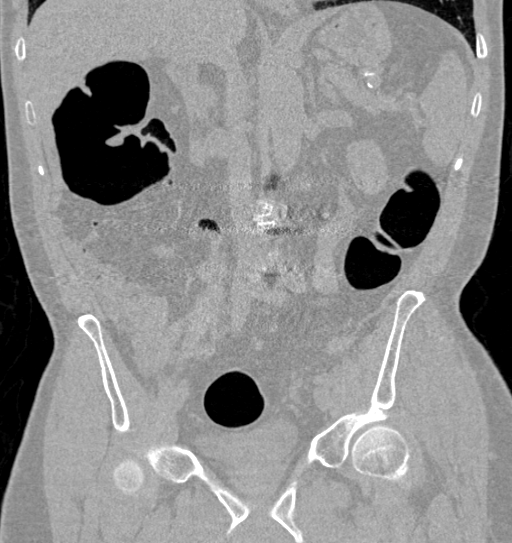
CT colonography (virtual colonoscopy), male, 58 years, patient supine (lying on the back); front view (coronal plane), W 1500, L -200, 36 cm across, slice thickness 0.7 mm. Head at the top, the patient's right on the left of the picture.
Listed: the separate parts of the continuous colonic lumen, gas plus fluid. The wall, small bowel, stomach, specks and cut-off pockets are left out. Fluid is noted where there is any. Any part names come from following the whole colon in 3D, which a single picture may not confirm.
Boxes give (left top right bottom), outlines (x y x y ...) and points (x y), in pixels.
4 separate pieces of colon lumen.
Stretch from the ascending colon to the cecum, on the patient's right, at outline (115 62 142 68 148 81 148 98 143 116 134 124 114 124 119 131 106 138 104 144 121 146 131 135 139 140 141 148 151 142 161 154 166 154 168 170 129 198 104 204 72 191 65 181 52 119 71 90 78 88 90 98 87 75 97 67): 4.1 cm wide. Upper rectum or lowest sigmoid colon, near the midline, at (204 372 263 426): 3.7 cm wide. Descending colon, on the patient's left, at (345 237 400 288): 2.9 cm wide. Descending colon, on the patient's left, at outline (415 172 424 173 430 178 439 202 423 239 416 245 403 247 382 228 380 217 393 194 399 190 406 193 414 190 406 178): 3.5 cm wide.